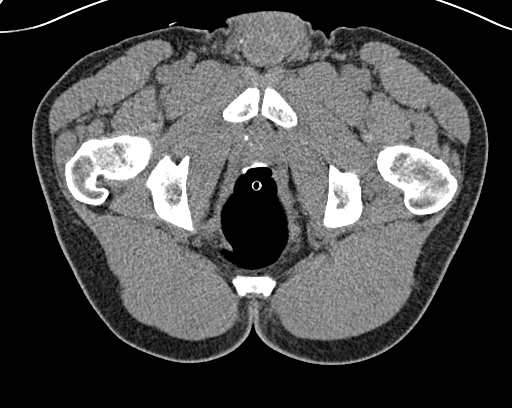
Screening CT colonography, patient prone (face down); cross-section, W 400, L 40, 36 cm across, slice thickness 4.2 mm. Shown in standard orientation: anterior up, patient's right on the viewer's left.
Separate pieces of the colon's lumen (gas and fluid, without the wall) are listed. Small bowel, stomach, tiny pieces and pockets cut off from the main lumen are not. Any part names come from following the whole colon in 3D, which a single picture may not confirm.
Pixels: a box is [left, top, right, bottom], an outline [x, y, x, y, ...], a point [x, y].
The slice lies about 16 cm below the iliac crests. Colon lumen: one piece.
1. Rectum, near the midline: [224, 168, 284, 267]; 4.0 cm wide; gas, with bright residue at its wall.